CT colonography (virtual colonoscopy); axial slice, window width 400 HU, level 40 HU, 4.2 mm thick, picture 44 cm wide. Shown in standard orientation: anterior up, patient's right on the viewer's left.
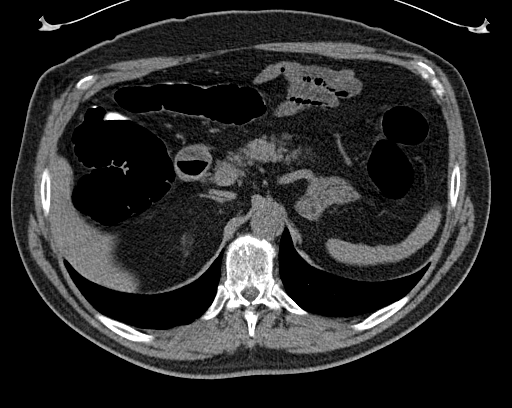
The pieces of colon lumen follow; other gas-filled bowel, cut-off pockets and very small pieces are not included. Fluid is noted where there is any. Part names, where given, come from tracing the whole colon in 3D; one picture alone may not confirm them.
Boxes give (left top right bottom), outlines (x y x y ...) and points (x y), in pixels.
The fluid lies against the front wall of the bowel, so the patient is prone.
Height: about 17 cm above the iliac crests. Colon lumen: 4 pieces.
1. Colonic loop, on the patient's right: outline (97 108 104 111 100 116 102 122 110 114 119 115 159 140 173 172 172 179 162 181 168 185 162 195 157 199 148 195 145 199 149 204 142 210 134 211 126 203 124 207 129 213 110 223 86 211 79 182 86 176 92 181 95 170 111 168 121 170 125 177 131 167 126 159 117 164 112 157 109 163 98 166 87 165 80 159 74 134 85 122 88 111); 3.6 cm wide; under 5% fluid, tagged (440 HU), up to 7 mm deep, fluid at (106 114 125 121).
2. Colonic loop, on the patient's right: outline (182 85 205 91 223 86 248 89 259 97 264 109 236 123 212 118 203 112 167 108 162 101 159 108 132 110 116 99 121 89); 3.0 cm wide.
3. Colonic loop, on the patient's left: (370 143 411 194); 3.1 cm wide.
4. Colonic loop, on the patient's left: (383 108 426 143); 2.8 cm wide.
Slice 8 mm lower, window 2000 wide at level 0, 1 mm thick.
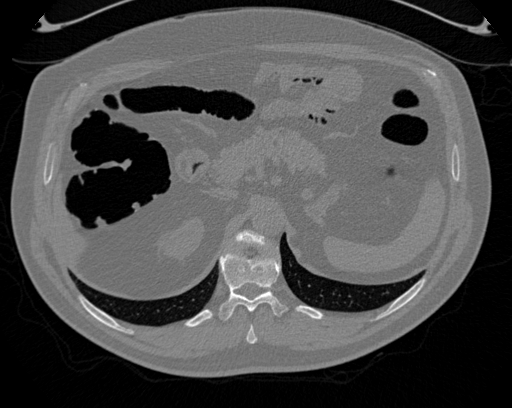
5 separate pieces of colon lumen.
1. Colonic loop, on the patient's right: outline (92 111 105 113 109 125 124 125 147 134 147 141 160 144 166 155 169 184 165 191 152 193 152 198 142 205 137 200 132 202 131 213 109 223 97 215 93 221 96 226 86 227 67 207 66 191 71 179 77 176 82 186 84 172 96 174 98 169 113 167 124 172 132 163 127 157 121 162 111 159 87 165 76 158 78 151 71 146 73 131); 4.1 cm wide.
2. Colonic loop, on the patient's right: (104 95 117 108); 0.9 cm wide.
3. Colonic loop, on the patient's right: (121 86 253 119); 2.2 cm wide.
4. Colonic loop, on the patient's left: (382 115 427 144); 2.4 cm wide.
5. Colonic loop, on the patient's left: (393 90 417 107); 1.4 cm wide.
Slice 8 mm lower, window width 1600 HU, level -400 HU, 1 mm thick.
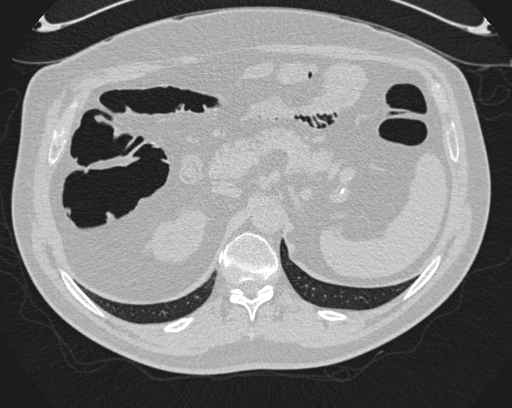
5 separate pieces of colon lumen.
1. Colonic loop, on the patient's right: outline (145 144 159 148 165 155 166 158 159 159 168 165 163 184 140 197 132 209 119 217 107 210 105 222 78 226 70 217 71 208 63 203 67 177 75 171 86 174 89 170 126 167 140 159 133 155); 3.9 cm wide.
2. Colonic loop, on the patient's right: outline (93 109 105 113 110 117 109 119 102 113 93 115 93 118 97 123 103 123 112 128 113 139 117 139 124 134 131 137 123 148 124 151 138 137 141 137 142 140 126 154 118 154 104 159 101 158 86 165 80 164 78 162 78 157 74 157 71 154 72 139 75 132 81 125 84 114); 3.3 cm wide.
3. Colonic loop, on the patient's right: (100 87 216 113); 2.2 cm wide.
4. Colonic loop, on the patient's left: (379 119 426 144); 2.2 cm wide.
5. Colonic loop, on the patient's left: (386 84 425 112); 2.0 cm wide.